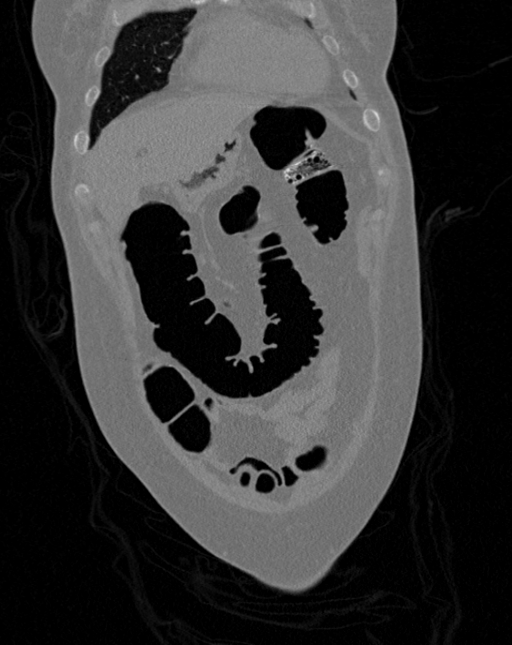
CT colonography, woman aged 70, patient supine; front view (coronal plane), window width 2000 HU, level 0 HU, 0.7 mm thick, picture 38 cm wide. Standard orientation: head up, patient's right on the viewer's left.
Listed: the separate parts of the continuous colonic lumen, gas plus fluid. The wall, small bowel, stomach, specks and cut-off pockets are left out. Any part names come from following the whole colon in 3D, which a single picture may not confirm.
Boxes give (left top right bottom), outlines (x y x y ...) and points (x y), in pixels.
Colon lumen: 10 pieces.
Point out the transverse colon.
Transverse colon running into the right colic (hepatic) flexure, across the midline, outline (155 204 174 209 188 226 179 235 188 236 190 248 181 253 193 257 196 271 185 279 196 276 204 290 188 303 212 303 205 325 217 314 229 321 240 343 237 353 224 359 234 359 233 366 245 363 250 374 250 358 263 363 263 351 278 346 264 338 267 326 281 320 272 318 276 312 266 313 261 254 285 251 269 259 289 259 314 303 311 309 321 311 322 331 312 335 317 351 307 364 259 395 229 396 158 346 154 331 160 324 145 311 122 238 131 214), 4.1 cm wide, gas only; near the midline, outline (246 186 253 188 259 196 253 214 249 217 253 219 255 216 255 221 243 230 227 233 220 221 221 209 234 196 243 193), 2.2 cm wide, no fluid; on the patient's left, (250 107 325 169), 3.8 cm wide, no fluid; near the midline, (261 234 279 246), 0.8 cm wide, gas-filled, no fluid; on the patient's left, outline (319 155 322 156 323 158 321 158 321 156 320 155 318 156 319 158 319 161 322 163 319 161 317 163 317 164 311 161 308 163 309 164 311 164 309 165 309 167 307 168 305 168 302 170 302 172 303 173 304 173 305 171 307 171 308 170 307 172 309 173 309 174 307 175 308 174 307 173 303 173 302 174 304 176 304 177 301 177 298 179 296 178 295 179 293 179 292 181 289 181 285 177 285 170 289 168 294 167 298 163 300 162 301 163 305 159 307 160 308 159 311 159 313 160 314 159 313 157 312 156 310 156 313 156 314 158 315 156 318 156), 0.9 cm wide, both gas and fluid; on the patient's left, (296 170 347 242), 3.4 cm wide, no fluid.
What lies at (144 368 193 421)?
Cecum, 3.1 cm wide, gas only.
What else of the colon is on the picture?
Cecum, on the patient's right, (169 406 209 451), 2.5 cm wide, gas-filled, no fluid.
Sigmoid colon, near the midline, (256 474 273 492), 1.2 cm wide, filled with gas.
Sigmoid colon, on the patient's left, (296 448 324 469), 1.2 cm wide, gas only.